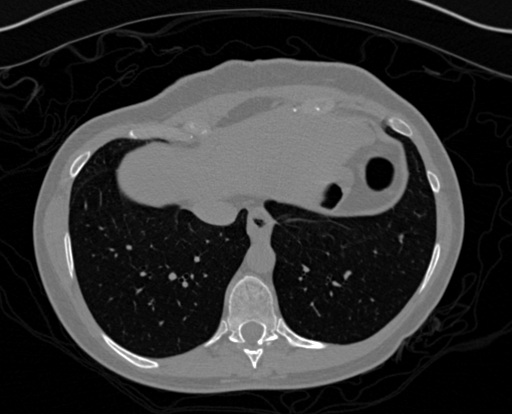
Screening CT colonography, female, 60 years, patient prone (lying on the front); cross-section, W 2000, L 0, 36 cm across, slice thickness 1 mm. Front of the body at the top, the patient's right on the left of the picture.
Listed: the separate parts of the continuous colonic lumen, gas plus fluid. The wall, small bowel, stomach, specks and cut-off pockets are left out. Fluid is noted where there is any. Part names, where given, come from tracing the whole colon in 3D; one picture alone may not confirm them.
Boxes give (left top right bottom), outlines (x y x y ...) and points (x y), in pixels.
Height: about 19 cm above the top of the iliac crests. The open lumen of the colon shows in one place.
Splenic flexure, on the patient's left, at (366 158 392 189): 1.9 cm wide.